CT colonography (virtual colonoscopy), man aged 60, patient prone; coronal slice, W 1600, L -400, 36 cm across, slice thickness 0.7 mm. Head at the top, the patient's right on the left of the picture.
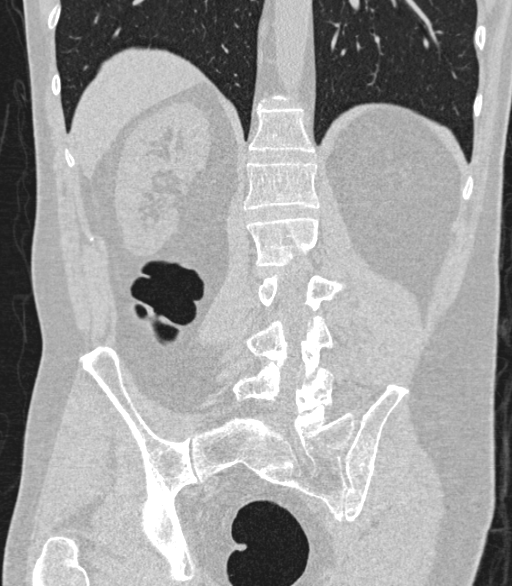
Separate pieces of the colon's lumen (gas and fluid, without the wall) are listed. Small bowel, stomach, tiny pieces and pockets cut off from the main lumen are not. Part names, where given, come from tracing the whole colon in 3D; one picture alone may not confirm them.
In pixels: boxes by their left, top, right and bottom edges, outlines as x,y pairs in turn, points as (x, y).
3 separate pieces of colon lumen.
1. Colon, on the patient's right: (l=131, t=262, r=202, b=323); 3.4 cm wide; gas only.
2. Colon, on the patient's right: (l=155, t=323, r=176, b=339); 1.0 cm wide; gas only.
3. Rectum, near the midline: (l=227, t=501, r=308, b=585); 4.3 cm wide; gas only.